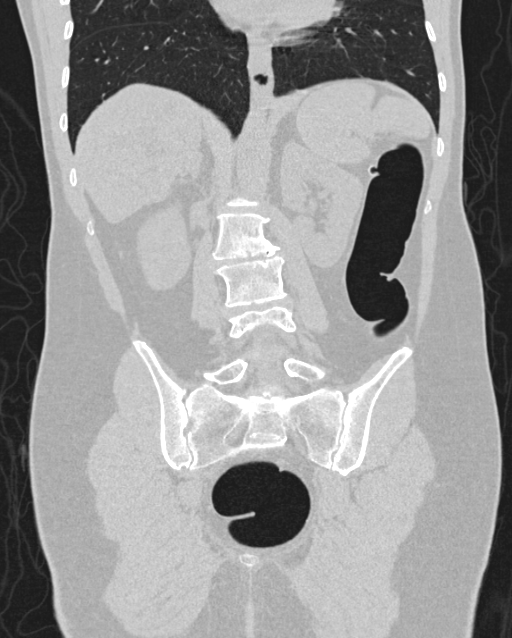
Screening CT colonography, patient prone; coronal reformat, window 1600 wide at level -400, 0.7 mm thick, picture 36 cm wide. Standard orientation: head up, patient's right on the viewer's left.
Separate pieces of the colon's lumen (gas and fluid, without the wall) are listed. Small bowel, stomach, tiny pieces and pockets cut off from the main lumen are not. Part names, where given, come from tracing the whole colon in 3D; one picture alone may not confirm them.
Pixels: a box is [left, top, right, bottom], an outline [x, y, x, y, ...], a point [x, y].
The open lumen of the colon shows in 2 places.
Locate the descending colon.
On the patient's left, outline [401, 145, 412, 146, 420, 156, 421, 186, 402, 254, 389, 273, 378, 274, 386, 277, 387, 282, 397, 280, 407, 309, 398, 324, 377, 333, 375, 328, 385, 319, 365, 319, 353, 307, 347, 268, 369, 186, 380, 175, 372, 168, 378, 167, 385, 153], 3.6 cm wide, gas-filled, no fluid.
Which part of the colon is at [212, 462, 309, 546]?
Rectum near the sigmoid colon, 3.9 cm wide, no fluid.